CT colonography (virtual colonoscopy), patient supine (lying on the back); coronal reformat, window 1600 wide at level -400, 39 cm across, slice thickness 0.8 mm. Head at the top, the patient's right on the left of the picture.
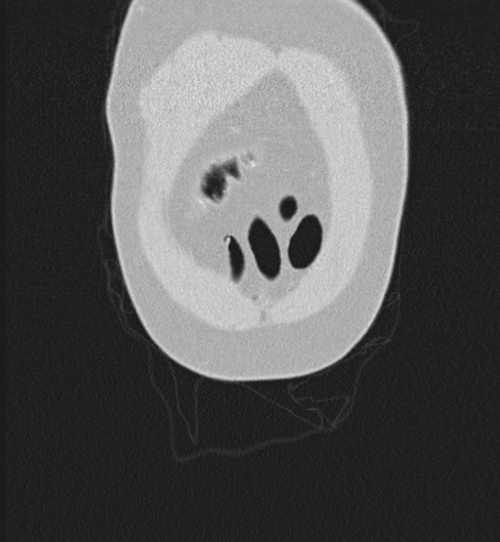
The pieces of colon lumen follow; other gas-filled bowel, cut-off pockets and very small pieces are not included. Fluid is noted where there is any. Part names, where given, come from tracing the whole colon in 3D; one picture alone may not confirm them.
In pixels: boxes by their left, top, right and bottom edges, outlines as x,y pairs in turn, points as (x, y).
One piece of colon lumen.
1. Transverse colon, near the midline: (l=205, t=172, r=223, b=197); 1.1 cm wide.